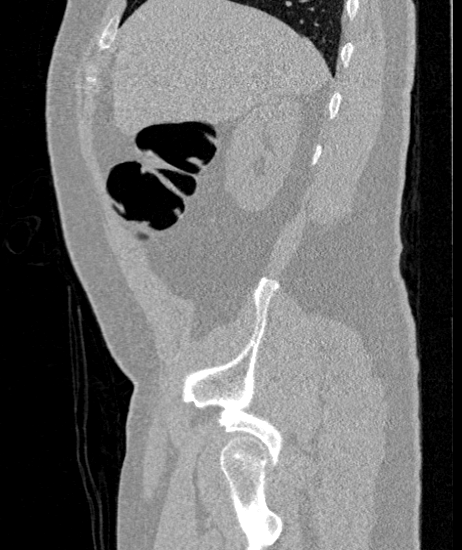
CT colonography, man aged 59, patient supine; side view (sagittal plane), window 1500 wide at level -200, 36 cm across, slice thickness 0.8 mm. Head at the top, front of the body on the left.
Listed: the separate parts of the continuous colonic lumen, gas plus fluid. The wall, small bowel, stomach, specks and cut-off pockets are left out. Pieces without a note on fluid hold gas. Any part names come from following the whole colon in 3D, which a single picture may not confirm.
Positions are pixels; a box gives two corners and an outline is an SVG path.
The plane lies 8 cm right of the midline. 3 separate pieces of colon lumen.
| Part | Place | Width |
| --- | --- | --- |
| ascending colon | outline M126 162L138 163L141 174H152L181 200L183 209L181 211L178 206L172 209L176 219L170 225L159 229L152 226L149 220L127 219L121 214H126L125 207L109 193L107 181L113 168Z | 3.5 cm |
| hepatic flexure | x1=136 y1=122 x2=215 y2=172 | 3.0 cm |
| ascending colon near the hepatic flexure | outline M161 169L169 170L181 175L192 177L195 183L192 193L186 194L183 191H181L180 187L175 185L168 177L159 171Z | 1.2 cm |